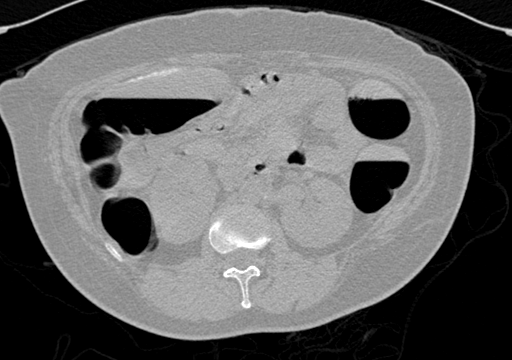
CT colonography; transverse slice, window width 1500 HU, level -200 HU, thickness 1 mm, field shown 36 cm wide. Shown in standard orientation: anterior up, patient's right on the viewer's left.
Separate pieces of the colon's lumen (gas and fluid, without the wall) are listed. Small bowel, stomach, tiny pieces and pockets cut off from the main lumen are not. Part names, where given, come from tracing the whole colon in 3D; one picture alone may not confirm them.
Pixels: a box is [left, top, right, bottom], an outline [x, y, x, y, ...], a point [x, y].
Position: prone (face down), as the fluid layers on the front side.
Level: about 10 cm above the iliac crests. The open lumen of the colon shows in 5 places.
| Part | Side | Place | Width | Content |
| --- | --- | --- | --- | --- |
| transverse colon | on the patient's right | outline [185, 67, 221, 69, 235, 85, 233, 94, 164, 132, 153, 133, 144, 127, 143, 133, 133, 133, 125, 124, 118, 131, 103, 123, 99, 129, 115, 136, 107, 147, 112, 152, 85, 161, 81, 142, 90, 127, 84, 121, 84, 111, 90, 102, 101, 100, 101, 92, 128, 79] | 4.1 cm | about 45% fluid, untagged (60 HU), up to 26 mm deep, fluid at [98, 67, 235, 103] |
| right colic (hepatic) flexure | on the patient's right | [96, 165, 113, 187] | 1.0 cm | gas-filled, no fluid |
| ascending colon near the right colic (hepatic) flexure | on the patient's right | [102, 198, 150, 253] | 3.1 cm | filled with gas |
| transverse colon | on the patient's left | [349, 79, 409, 138] | 3.8 cm | about 30% fluid, untagged (90 HU), up to 15 mm deep, fluid at [350, 79, 401, 100] |
| descending colon near the splenic flexure | on the patient's left | [350, 143, 408, 212] | 3.3 cm | about 25% fluid, not tagged, about 80 HU, up to 14 mm deep, fluid at [356, 143, 407, 162] |
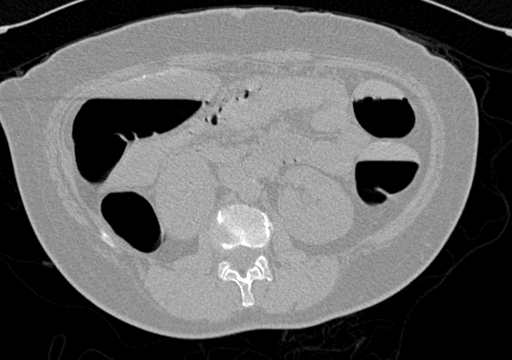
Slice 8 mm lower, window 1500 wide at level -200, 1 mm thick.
Colon lumen: 4 pieces.
| Part | Side | Place | Width | Content |
| --- | --- | --- | --- | --- |
| transverse colon | on the patient's right | outline [171, 67, 219, 75, 224, 82, 212, 100, 202, 102, 170, 129, 153, 130, 141, 137, 132, 130, 132, 139, 115, 132, 126, 143, 120, 157, 104, 179, 85, 178, 77, 165, 72, 133, 75, 118, 92, 99, 91, 93, 120, 77] | 4.2 cm | fluid fills about 35%, not tagged, about 40 HU, up to 26 mm deep, fluid at [90, 67, 224, 103] |
| ascending colon near the right colic (hepatic) flexure | on the patient's right | [101, 192, 159, 251] | 3.0 cm | no fluid |
| transverse colon | on the patient's left | [353, 80, 414, 136] | 3.6 cm | 30% of it is fluid, not tagged, about 80 HU, up to 15 mm deep, fluid at [353, 80, 404, 100] |
| descending colon | on the patient's left | [356, 139, 418, 202] | 3.4 cm | about 35% fluid, not tagged, about 90 HU, up to 18 mm deep, fluid at [357, 139, 418, 163] |
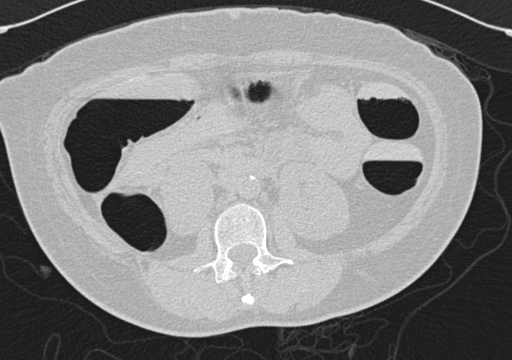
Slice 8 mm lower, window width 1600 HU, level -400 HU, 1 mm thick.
Colon lumen: 5 pieces.
| Part | Side | Place | Width | Content |
| --- | --- | --- | --- | --- |
| transverse colon | on the patient's right | outline [172, 71, 189, 71, 197, 80, 189, 108, 164, 128, 141, 135, 135, 141, 127, 138, 110, 180, 95, 191, 83, 188, 64, 144, 78, 111, 114, 84, 145, 73] | 4.1 cm | about 25% fluid, not tagged, about 50 HU, up to 22 mm deep, fluid at [94, 71, 197, 101] |
| ascending colon | on the patient's right | [101, 193, 165, 250] | 3.3 cm | no fluid |
| transverse colon | near the midline | [249, 82, 269, 101] | 1.1 cm | filled with gas |
| transverse colon | on the patient's left | [357, 83, 418, 138] | 3.2 cm | fluid fills about 25%, untagged (90 HU), up to 13 mm deep, fluid at [357, 83, 407, 100] |
| descending colon | on the patient's left | [363, 140, 421, 194] | 3.6 cm | fluid fills about 40%, not tagged, about 90 HU, up to 16 mm deep, fluid at [363, 140, 421, 162] |